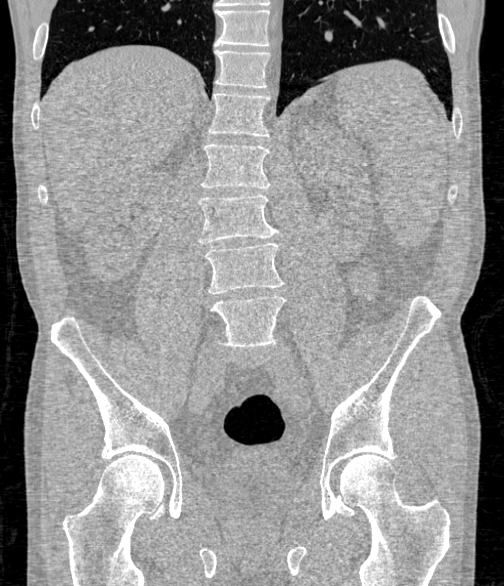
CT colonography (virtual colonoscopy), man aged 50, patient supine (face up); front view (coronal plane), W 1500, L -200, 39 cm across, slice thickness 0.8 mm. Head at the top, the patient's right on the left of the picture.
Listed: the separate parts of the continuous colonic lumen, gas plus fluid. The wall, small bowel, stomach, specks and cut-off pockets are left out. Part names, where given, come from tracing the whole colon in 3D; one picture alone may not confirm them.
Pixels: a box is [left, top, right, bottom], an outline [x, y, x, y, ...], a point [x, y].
Colon lumen: one piece.
1. Colonic loop, near the midline: [224, 395, 284, 444]; 3.5 cm wide; filled with gas.